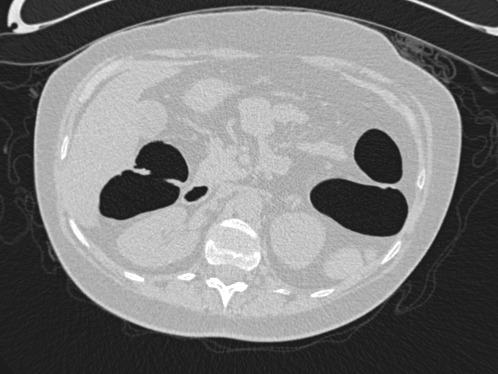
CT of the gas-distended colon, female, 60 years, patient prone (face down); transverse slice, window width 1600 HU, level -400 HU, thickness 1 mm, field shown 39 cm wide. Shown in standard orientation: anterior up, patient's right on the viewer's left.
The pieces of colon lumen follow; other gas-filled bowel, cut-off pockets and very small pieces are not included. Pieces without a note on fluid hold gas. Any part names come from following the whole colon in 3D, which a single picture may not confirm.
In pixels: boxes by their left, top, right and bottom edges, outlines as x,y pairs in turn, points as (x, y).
The slice lies about 13 cm above the iliac crests. Colon lumen: 3 pieces.
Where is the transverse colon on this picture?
On the patient's left, (l=354, t=129, r=401, b=182), 3.3 cm wide.
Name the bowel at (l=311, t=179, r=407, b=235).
Descending colon, 3.8 cm wide.
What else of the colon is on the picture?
Hepatic flexure, on the patient's right, outline (157,141,176,149,187,168,183,181,173,177,163,179,178,188,175,200,122,219,104,215,100,211,100,195,104,187,124,171,150,175,150,169,135,167,136,159,144,146), 3.3 cm wide.